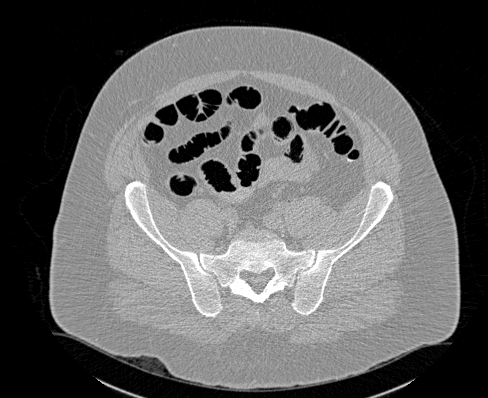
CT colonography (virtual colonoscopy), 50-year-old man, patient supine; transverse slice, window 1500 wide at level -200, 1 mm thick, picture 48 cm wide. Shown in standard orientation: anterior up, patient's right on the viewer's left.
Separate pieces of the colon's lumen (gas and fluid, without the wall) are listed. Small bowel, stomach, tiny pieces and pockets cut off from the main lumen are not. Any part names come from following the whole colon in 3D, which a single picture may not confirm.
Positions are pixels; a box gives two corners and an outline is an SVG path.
Level: about 6 cm below the iliac crests. The open lumen of the colon shows in 4 places.
| Part | Side | Place | Width | Content |
| --- | --- | --- | --- | --- |
| sigmoid colon near the descending colon | on the patient's left | outline M324 103L330 106L334 115L321 130L320 124L314 128H303L296 119L297 113L295 111H289L292 106L298 112L301 110L307 112L311 106L316 104L322 106Z | 1.9 cm | no fluid |
| junction of the sigmoid and descending colon | on the patient's left | x1=324 y1=121 x2=338 y2=136 | 0.5 cm | gas-filled, no fluid |
| junction of the sigmoid and descending colon | on the patient's left | x1=332 y1=134 x2=352 y2=153 | 1.6 cm | gas only |
| colonic loop | on the patient's left | x1=348 y1=150 x2=358 y2=158 | 0.8 cm | filled with gas |